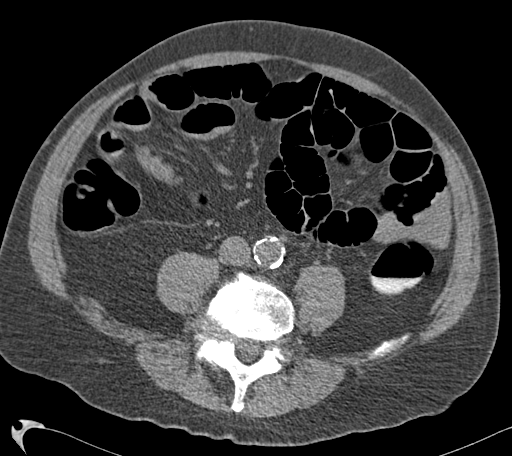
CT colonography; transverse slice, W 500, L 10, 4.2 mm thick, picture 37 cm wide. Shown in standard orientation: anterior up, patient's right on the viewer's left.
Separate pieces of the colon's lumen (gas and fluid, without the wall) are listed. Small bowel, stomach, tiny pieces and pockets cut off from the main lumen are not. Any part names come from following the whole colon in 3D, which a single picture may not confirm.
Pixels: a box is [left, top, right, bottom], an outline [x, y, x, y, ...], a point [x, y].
Position: supine (lying on the back), as the fluid layers on the posterior side.
Level: at the top of the iliac crests. Colon lumen: 2 pieces.
| Part | Side | Place | Width | Content |
| --- | --- | --- | --- | --- |
| ascending colon near the cecum | on the patient's right | outline [98, 161, 104, 163, 116, 177, 135, 191, 138, 198, 137, 207, 130, 213, 121, 213, 112, 196, 106, 194, 103, 200, 104, 210, 111, 217, 109, 223, 87, 228, 71, 217, 71, 227, 64, 217, 66, 191, 72, 187, 71, 195, 76, 201, 84, 201, 90, 194, 97, 192, 95, 185, 81, 182, 76, 175, 84, 171, 93, 178, 98, 178, 100, 174, 90, 167, 91, 163] | 2.0 cm | gas-filled, no fluid |
| descending colon near the sigmoid colon | on the patient's left | [371, 245, 431, 293] | 3.0 cm | about 35% fluid, about 200 HU, up to 15 mm deep, fluid at [371, 273, 419, 293] |